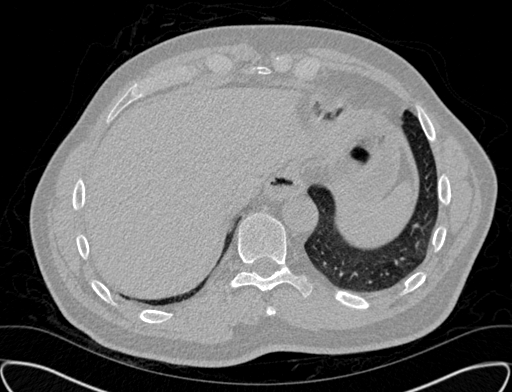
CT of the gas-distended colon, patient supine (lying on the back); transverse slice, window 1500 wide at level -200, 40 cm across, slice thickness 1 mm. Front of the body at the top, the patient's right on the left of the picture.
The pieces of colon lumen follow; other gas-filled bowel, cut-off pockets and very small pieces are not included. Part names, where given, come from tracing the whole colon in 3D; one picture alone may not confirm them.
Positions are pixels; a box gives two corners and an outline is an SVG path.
Level: about 21 cm above the top of the iliac crests. Colon lumen: one piece.
| Part | Side | Place | Width | Content |
| --- | --- | --- | --- | --- |
| splenic flexure | on the patient's left | x1=353 y1=148 x2=367 y2=160 | 0.8 cm | filled with gas |
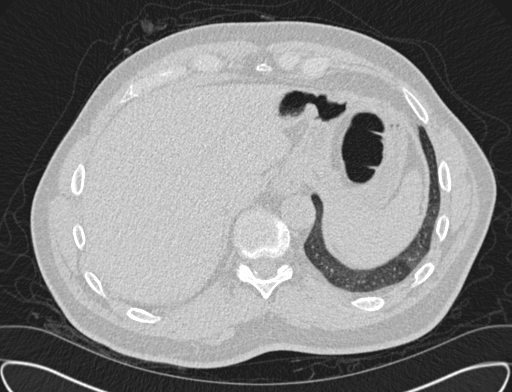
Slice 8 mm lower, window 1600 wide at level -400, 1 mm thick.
The open lumen of the colon shows in one place.
| Part | Side | Place | Width | Content |
| --- | --- | --- | --- | --- |
| splenic flexure | on the patient's left | x1=342 y1=113 x2=383 y2=182 | 2.9 cm | gas-filled, no fluid |
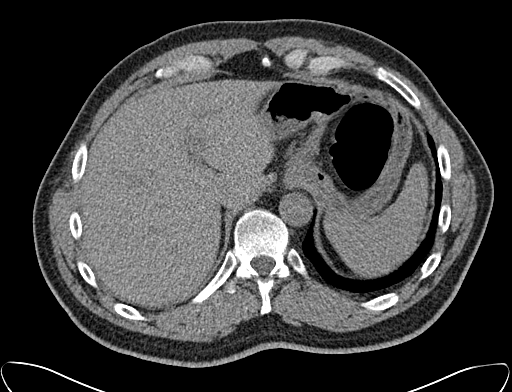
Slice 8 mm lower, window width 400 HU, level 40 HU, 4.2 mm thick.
Colon lumen: one piece.
| Part | Side | Place | Width | Content |
| --- | --- | --- | --- | --- |
| splenic flexure | on the patient's left | x1=331 y1=104 x2=391 y2=188 | 4.0 cm | filled with gas |